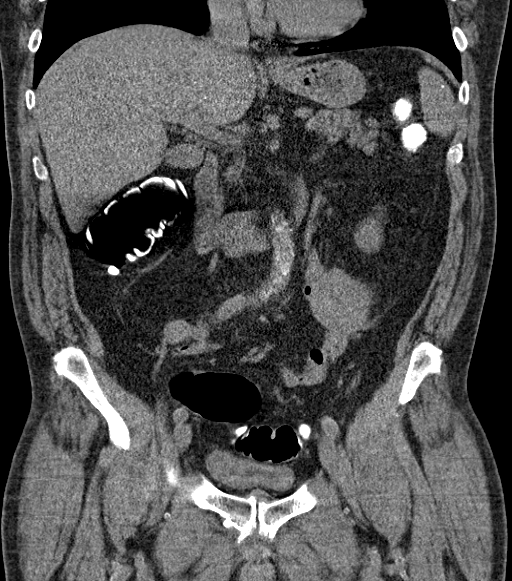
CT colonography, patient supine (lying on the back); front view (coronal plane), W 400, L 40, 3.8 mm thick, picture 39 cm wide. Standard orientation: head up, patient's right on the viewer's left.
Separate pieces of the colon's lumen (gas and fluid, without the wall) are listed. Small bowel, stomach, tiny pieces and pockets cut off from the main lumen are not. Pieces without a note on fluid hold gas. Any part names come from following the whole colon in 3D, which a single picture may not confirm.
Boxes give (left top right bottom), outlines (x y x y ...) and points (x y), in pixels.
5 separate pieces of colon lumen.
1. Right colic (hepatic) flexure running into the ascending colon, on the patient's right: outline (150 179 177 181 185 191 171 223 164 223 148 249 134 260 112 263 89 252 87 231 96 217 104 215 114 201); 4.2 cm wide; both gas and fluid.
2. Sigmoid colon, on the patient's right: (173 373 258 419); 3.5 cm wide.
3. Sigmoid colon, near the midline: (235 427 297 460); 1.8 cm wide; 5% of it is fluid, tagged (760 HU), fluid at (235 428 245 433).
4. Splenic flexure, on the patient's left: (397 105 408 118); 0.7 cm wide; filled with fluid, tagged (650 HU).
5. Descending colon near the splenic flexure, on the patient's left: (403 125 424 146); 1.5 cm wide; fluid-filled, almost no gas, contrast-tagged, about 940 HU.